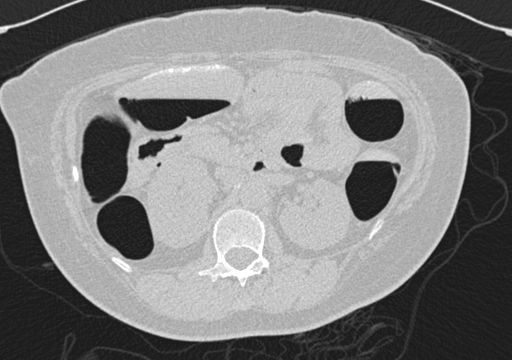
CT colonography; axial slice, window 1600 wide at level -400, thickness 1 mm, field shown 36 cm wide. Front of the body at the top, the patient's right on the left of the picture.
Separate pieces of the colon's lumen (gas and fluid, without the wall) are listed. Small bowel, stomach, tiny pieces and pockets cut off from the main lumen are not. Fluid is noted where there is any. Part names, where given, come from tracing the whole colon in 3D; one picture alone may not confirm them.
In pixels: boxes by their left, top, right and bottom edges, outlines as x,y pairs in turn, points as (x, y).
The fluid lies against the anterior wall of the bowel, so the patient is prone.
The slice lies about 11 cm above the iliac crests. Colon lumen: 5 pieces.
| Part | Side | Place | Width | Content |
| --- | --- | --- | --- | --- |
| transverse colon running into the right colic (hepatic) flexure | on the patient's right | (l=82, t=118, r=129, b=202) | 3.2 cm | gas |
| ascending colon near the right colic (hepatic) flexure | on the patient's right | (l=97, t=196, r=152, b=258) | 3.4 cm | gas |
| transverse colon | on the patient's right | (l=114, t=68, r=243, b=130) | 4.0 cm | 60% of it is fluid, untagged (60 HU), up to 25 mm deep, fluid at (l=114, t=68, r=243, b=102) |
| transverse colon near the left colic (splenic) flexure | on the patient's left | (l=345, t=80, r=402, b=140) | 3.9 cm | 30% of it is fluid, not tagged, about 90 HU, up to 16 mm deep, fluid at (l=345, t=80, r=398, b=102) |
| descending colon near the left colic (splenic) flexure | on the patient's left | (l=346, t=152, r=399, b=219) | 3.2 cm | fluid fills about 15%, untagged (90 HU), up to 8 mm deep, fluid at (l=358, t=152, r=396, b=163) |